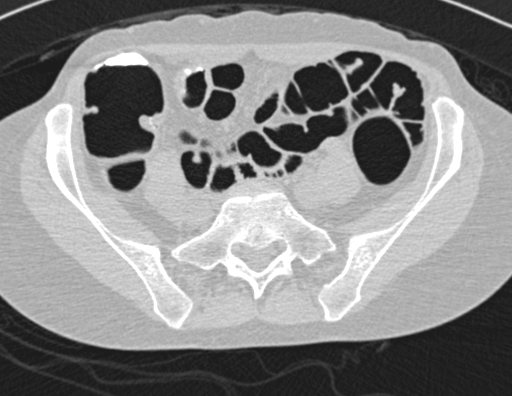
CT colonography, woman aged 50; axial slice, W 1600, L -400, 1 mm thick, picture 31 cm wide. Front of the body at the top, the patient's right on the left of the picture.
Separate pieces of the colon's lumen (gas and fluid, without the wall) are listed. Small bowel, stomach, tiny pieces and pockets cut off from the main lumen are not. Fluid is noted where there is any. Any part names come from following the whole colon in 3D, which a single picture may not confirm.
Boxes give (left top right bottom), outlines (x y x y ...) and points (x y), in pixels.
The fluid lies against the anterior wall of the bowel, so the patient is prone (face down).
The slice lies about 4 cm below the top of the iliac crests. 3 separate pieces of colon lumen.
1. Cecum, on the patient's right: (83 53 162 156); 3.8 cm wide; about 10% fluid, tagged bright, near 2030 HU, up to 11 mm deep, fluid at (96 53 149 70).
2. Cecum near the ascending colon, on the patient's right: (109 161 143 189); 1.5 cm wide.
3. Junction of the sigmoid and descending colon, on the patient's left: (353 117 409 183); 3.1 cm wide.